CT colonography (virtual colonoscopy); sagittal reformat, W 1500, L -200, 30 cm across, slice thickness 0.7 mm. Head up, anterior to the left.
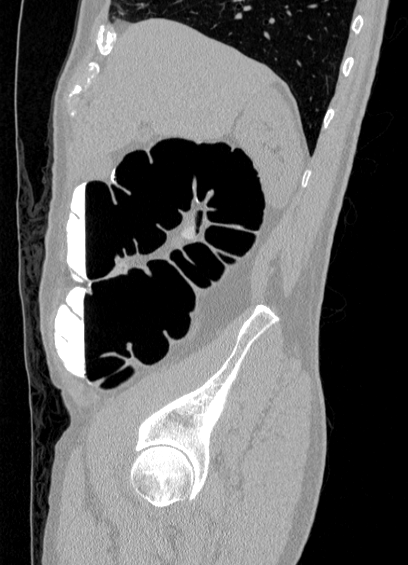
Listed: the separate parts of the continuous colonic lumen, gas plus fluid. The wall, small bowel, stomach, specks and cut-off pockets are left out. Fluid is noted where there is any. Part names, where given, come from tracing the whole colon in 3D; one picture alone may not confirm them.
Positions are pixels; a box gives two corners and an outline is an SVG path.
Position: prone (lying on the front), as the fluid layers on the front side.
The plane lies 7 cm right of the midline. The open lumen of the colon shows in 4 places.
1. Ascending colon near the cecum: outline M153 260L173 266L194 294L186 332L177 339L163 329L167 351L151 363L135 356L130 341L125 343L129 357L115 351L100 354L99 358L116 357L123 361L111 375L128 367L132 369L125 380L111 387L101 386L110 374L90 380L66 369L55 344V319L68 293L87 289L88 281L98 283L127 275L132 268L151 277L147 263Z; 5.1 cm wide; fluid fills about 20%, tagged (1110 HU), up to 28 mm deep, fluid at x1=55 y1=281 x2=92 y2=377.
2. Transverse colon running into the hepatic flexure: outline M175 138L225 143L248 157L264 203L258 229L211 221L207 212L217 209L207 204L215 192L207 190L200 201L194 175L189 208H177L180 222L170 229L155 223L165 234L161 245L142 253L133 237L135 252L128 255L122 247L123 256L115 253L106 274L74 278L66 226L76 188L102 182L117 205L111 185L132 193L116 178L124 157L144 151L152 164L151 149Z; 4.5 cm wide; 10% of it is fluid, tagged bright, near 1080 HU, up to 17 mm deep, fluid at x1=66 y1=182 x2=88 y2=279.
3. Ascending colon: outline M195 243L205 245L223 265V270L219 277L217 279L210 278V284L206 287H201L194 283L170 257L171 252L179 250L181 255L194 265L195 263L183 248Z; 1.9 cm wide.
4. Ascending colon: outline M211 225L251 233L254 236L253 242L241 256L216 247L209 243L205 238L206 230Z; 1.8 cm wide.